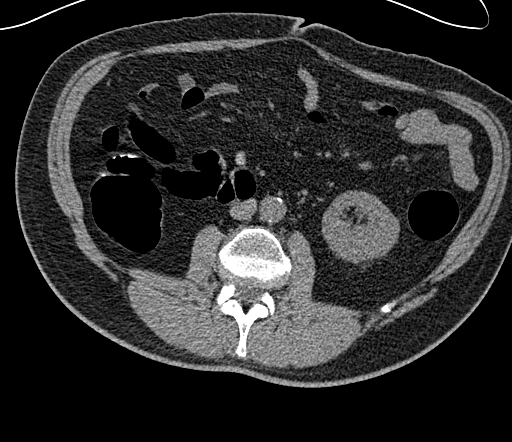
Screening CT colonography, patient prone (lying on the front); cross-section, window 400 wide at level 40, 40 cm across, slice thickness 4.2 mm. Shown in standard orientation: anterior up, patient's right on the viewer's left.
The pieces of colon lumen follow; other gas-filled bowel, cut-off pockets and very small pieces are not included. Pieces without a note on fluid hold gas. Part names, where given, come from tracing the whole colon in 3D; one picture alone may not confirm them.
Pixels: a box is [left, top, right, bottom], an outline [x, y, x, y, ...], a point [x, y].
Height: about 7 cm above the iliac crests. The open lumen of the colon shows in 3 places.
| Part | Side | Place | Width | Content |
| --- | --- | --- | --- | --- |
| ascending colon | on the patient's right | [92, 177, 160, 250] | 3.9 cm | gas |
| cecum-ascending junction | on the patient's right | outline [117, 157, 119, 157, 119, 161, 122, 161, 123, 158, 125, 160, 138, 160, 145, 164, 150, 172, 148, 174, 142, 174, 135, 172, 127, 172, 118, 169, 113, 170, 110, 168, 109, 164, 111, 161, 114, 161] | 1.1 cm | gas-filled; some tagged residue lies along the wall |
| descending colon | on the patient's left | [409, 192, 457, 238] | 3.4 cm | gas |